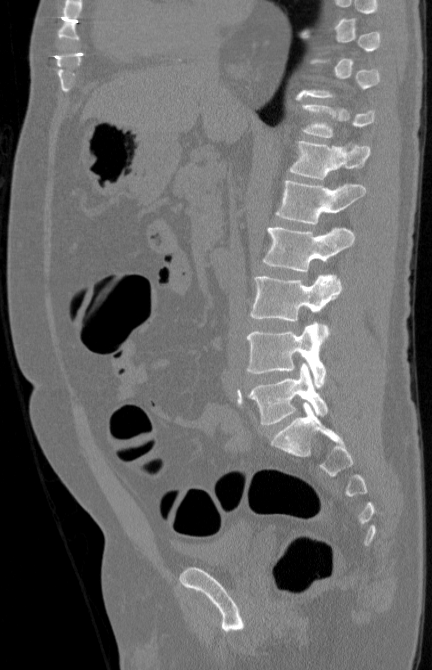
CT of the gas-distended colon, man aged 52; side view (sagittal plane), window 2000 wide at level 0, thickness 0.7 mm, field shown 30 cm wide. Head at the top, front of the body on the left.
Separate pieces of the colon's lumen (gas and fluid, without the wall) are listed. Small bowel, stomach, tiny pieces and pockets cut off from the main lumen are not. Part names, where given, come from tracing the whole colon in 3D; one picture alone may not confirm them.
Positions are pixels; a box gives two corners and an outline is an SVG path.
Patient supine: fluid settles along the back wall.
The plane lies 1 cm right of the midline. Colon lumen: 10 pieces.
Transverse colon at x1=72 y1=293 x2=83 y2=316: 0.5 cm wide, filled with gas. Transverse colon at outline M132 275L145 278L154 287L155 301L150 305L149 315L130 330L115 350L101 353L89 349L81 337L85 322L119 281Z: 3.0 cm wide, a little fluid, up to 4 mm deep, fluid at x1=150 y1=287 x2=155 y2=304. Transverse colon at x1=87 y1=277 x2=110 y2=311: 0.3 cm wide, no fluid. Sigmoid colon at x1=111 y1=406 x2=151 y2=438: 2.1 cm wide, filled with gas. Sigmoid colon at x1=119 y1=442 x2=152 y2=459: 0.7 cm wide, no fluid. Sigmoid colon at x1=161 y1=491 x2=176 y2=517: 0.8 cm wide, gas only. Sigmoid colon at x1=174 y1=489 x2=219 y2=536: 2.8 cm wide, gas-filled, no fluid. Rectosigmoid region at x1=215 y1=473 x2=243 y2=509: 1.8 cm wide, no fluid. Rectum near the sigmoid colon at x1=249 y1=471 x2=319 y2=517: 3.0 cm wide, gas only. Rectum at x1=274 y1=538 x2=341 y2=592: 2.7 cm wide, 10% of it is fluid, untagged (-10 HU), up to 8 mm deep, fluid at x1=330 y1=548 x2=341 y2=577.